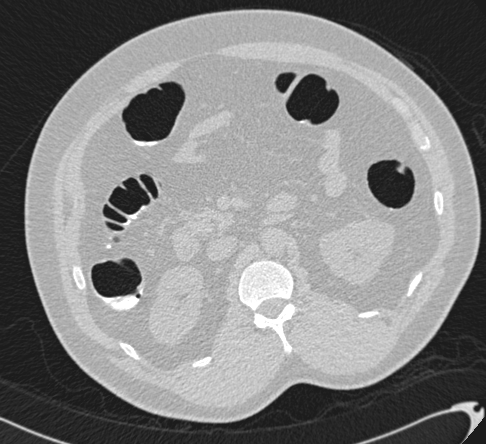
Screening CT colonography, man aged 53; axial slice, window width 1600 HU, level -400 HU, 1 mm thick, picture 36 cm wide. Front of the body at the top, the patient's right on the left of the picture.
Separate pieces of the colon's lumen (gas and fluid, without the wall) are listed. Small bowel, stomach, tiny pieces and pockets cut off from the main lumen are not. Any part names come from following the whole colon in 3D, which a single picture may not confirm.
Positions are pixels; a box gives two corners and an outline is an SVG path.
Patient supine: fluid settles along the posterior wall.
Height: about 10 cm above the iliac crests. The open lumen of the colon shows in 8 places.
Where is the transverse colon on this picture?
Transverse colon running into the hepatic flexure, on the patient's right, outline M129 178H132L137 182L149 199L147 203L141 204L137 210L132 213L123 211L109 200L113 191L117 187L124 190L127 189L123 182Z, 1.8 cm wide, gas, with bright residue at its wall; on the patient's right, x1=123 y1=82 x2=184 y2=145, 3.6 cm wide, 5% of it is fluid, tagged (550 HU), up to 4 mm deep, fluid at x1=135 y1=140 x2=159 y2=145; on the patient's right, x1=140 y1=175 x2=156 y2=197, 0.6 cm wide, filled with gas; near the midline, x1=276 y1=73 x2=294 y2=91, 1.0 cm wide, gas only; on the patient's left, x1=286 y1=75 x2=338 y2=123, 2.8 cm wide, gas only.
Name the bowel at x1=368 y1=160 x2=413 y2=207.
Descending colon, 2.6 cm wide, filled with gas.
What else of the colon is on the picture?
Ascending colon near the hepatic flexure, on the patient's right, x1=92 y1=260 x2=140 y2=308, 2.9 cm wide, about 20% fluid, tagged bright, near 650 HU, up to 12 mm deep, fluid at x1=98 y1=293 x2=137 y2=308.
Hepatic flexure, on the patient's right, x1=103 y1=205 x2=126 y2=222, 0.7 cm wide, filled with gas.
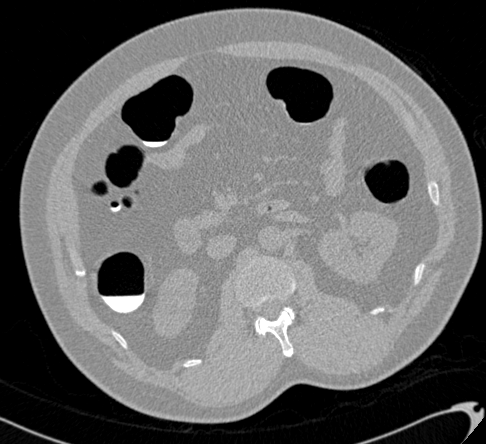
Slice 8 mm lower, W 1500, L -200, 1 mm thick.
The open lumen of the colon shows in 6 places.
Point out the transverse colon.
On the patient's right, outline M172 75L182 78L190 86L192 99L188 110L175 116L173 129L165 143L149 146L123 120L122 109L130 98Z, 3.5 cm wide, 5% of it is fluid, tagged bright, near 1080 HU, up to 5 mm deep, fluid at x1=143 y1=140 x2=165 y2=146; on the patient's left, x1=267 y1=67 x2=332 y2=121, 3.4 cm wide, no fluid.
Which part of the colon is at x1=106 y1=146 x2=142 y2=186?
Cecum, 2.3 cm wide, gas-filled, no fluid.
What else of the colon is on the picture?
Cecum, on the patient's right, x1=94 y1=183 x2=105 y2=193, 0.7 cm wide, no fluid.
Ascending colon near the hepatic flexure, on the patient's right, x1=98 y1=253 x2=143 y2=312, 3.2 cm wide, about 25% fluid, tagged (930 HU), up to 15 mm deep, fluid at x1=102 y1=293 x2=143 y2=312.
Descending colon, on the patient's left, x1=365 y1=161 x2=408 y2=202, 2.7 cm wide, no fluid.
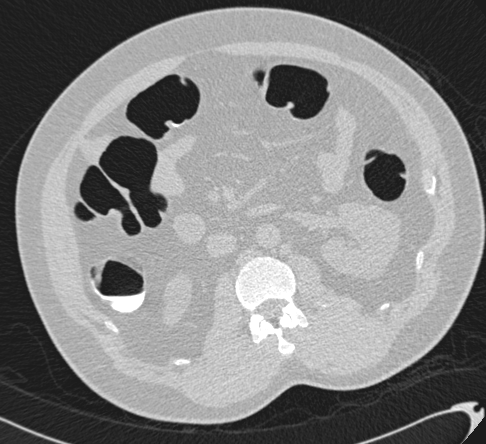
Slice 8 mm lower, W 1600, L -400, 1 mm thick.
7 separate pieces of colon lumen.
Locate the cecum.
On the patient's right, x1=75 y1=203 x2=93 y2=220, 0.8 cm wide, no fluid; on the patient's right, outline M91 166H95L101 172L127 203L128 209L139 225V231L129 234L124 229L122 224L124 215L120 209L110 207L103 214L84 200L80 187L87 170Z, 2.3 cm wide, filled with gas; on the patient's right, outline M120 137L143 139L155 148L156 160L148 190L162 197L165 205L157 209L160 221L154 226L145 224L130 197L131 191L111 178L100 164V158L108 146Z, 3.6 cm wide, gas only.
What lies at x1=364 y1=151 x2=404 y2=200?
Descending colon, 2.5 cm wide, gas-filled, no fluid.
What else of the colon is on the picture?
Ascending colon near the hepatic flexure, on the patient's right, x1=98 y1=261 x2=143 y2=312, 2.9 cm wide, about 35% fluid, contrast-tagged, about 840 HU, up to 16 mm deep, fluid at x1=99 y1=292 x2=143 y2=312.
Transverse colon, on the patient's right, outline M170 75H176L184 86L187 85L186 79L191 81L198 91V102L195 112L189 118L180 122L165 120L163 124L167 130L155 138L127 117V108L138 94Z, 3.0 cm wide, gas-filled, no fluid.
Transverse colon, near the midline, x1=266 y1=65 x2=328 y2=118, 2.8 cm wide, no fluid.